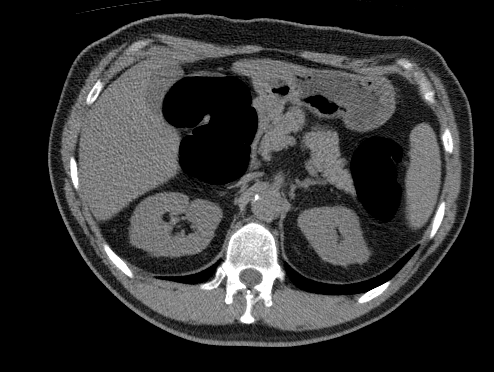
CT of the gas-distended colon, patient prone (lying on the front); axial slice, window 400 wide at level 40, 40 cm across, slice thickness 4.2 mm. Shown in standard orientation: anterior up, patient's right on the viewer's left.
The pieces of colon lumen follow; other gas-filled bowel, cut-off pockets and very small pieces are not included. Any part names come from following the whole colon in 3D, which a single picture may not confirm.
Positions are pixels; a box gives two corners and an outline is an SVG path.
The slice lies about 15 cm above the top of the iliac crests. The open lumen of the colon shows in 2 places.
1. Transverse colon running into the hepatic flexure, on the patient's right: x1=166 y1=69 x2=255 y2=182; 4.3 cm wide; a trace of fluid.
2. Left colic (splenic) flexure, on the patient's left: x1=352 y1=140 x2=398 y2=216; 3.2 cm wide; filled with gas.